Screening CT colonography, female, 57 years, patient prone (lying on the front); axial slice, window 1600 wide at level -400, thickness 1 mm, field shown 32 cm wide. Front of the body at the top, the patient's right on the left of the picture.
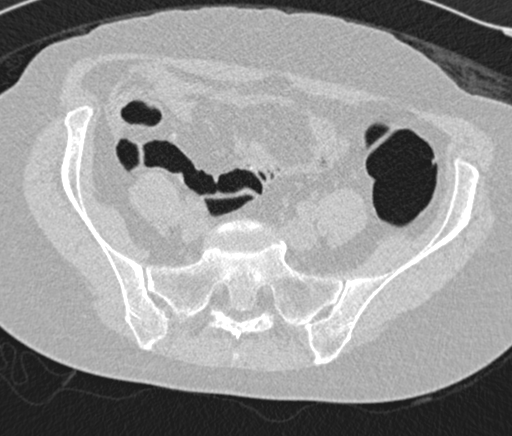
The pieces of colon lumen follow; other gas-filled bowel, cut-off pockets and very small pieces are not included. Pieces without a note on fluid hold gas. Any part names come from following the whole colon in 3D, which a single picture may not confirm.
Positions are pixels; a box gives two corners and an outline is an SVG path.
Height: about 4 cm below the top of the iliac crests. Colon lumen: 3 pieces.
1. Cecum, on the patient's right: x1=117 y1=140 x2=137 y2=169; 1.2 cm wide.
2. Junction of the sigmoid and descending colon, on the patient's left: x1=366 y1=126 x2=385 y2=144; 0.8 cm wide.
3. Junction of the sigmoid and descending colon, on the patient's left: x1=367 y1=130 x2=436 y2=224; 3.7 cm wide.